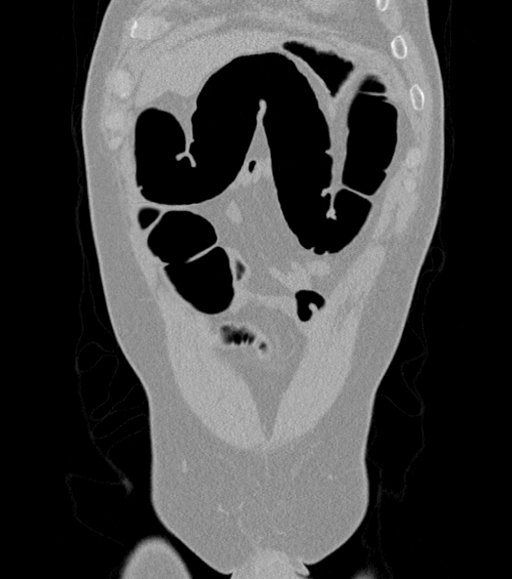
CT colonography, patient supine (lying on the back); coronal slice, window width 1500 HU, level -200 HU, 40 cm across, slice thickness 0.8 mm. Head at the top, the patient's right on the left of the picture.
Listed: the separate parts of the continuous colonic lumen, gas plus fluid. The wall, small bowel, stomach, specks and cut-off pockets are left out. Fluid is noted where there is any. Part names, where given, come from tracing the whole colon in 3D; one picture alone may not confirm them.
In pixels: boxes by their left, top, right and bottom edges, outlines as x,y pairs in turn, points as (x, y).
Colon lumen: 5 pieces.
1. Transverse colon, across the midline: outline (265,53,277,53,292,61,306,79,327,126,329,147,324,153,331,158,330,179,319,194,330,197,325,217,337,219,334,202,341,190,370,203,357,233,337,251,326,249,318,253,314,246,306,248,286,220,263,123,267,102,262,97,258,99,255,126,240,168,220,193,199,202,169,204,147,199,138,184,135,151,139,116,149,109,170,114,184,136,184,150,174,158,180,161,186,157,194,168,197,164,190,152,195,140,192,117,203,87,233,59); 4.8 cm wide.
2. Upper cecum or lowest ascending colon, on the patient's right: (l=139, t=209, r=157, b=228); 1.1 cm wide.
3. Cecum, on the patient's right: outline (169,211,190,212,212,226,215,241,184,261,196,260,216,247,224,251,233,293,222,311,204,312,186,299,165,269,170,263,150,248,151,232); 3.9 cm wide.
4. Transverse colon near the splenic flexure, on the patient's left: (l=343, t=93, r=396, b=194); 3.7 cm wide.
5. Splenic flexure, on the patient's left: (l=360, t=80, r=383, b=91); 0.9 cm wide.